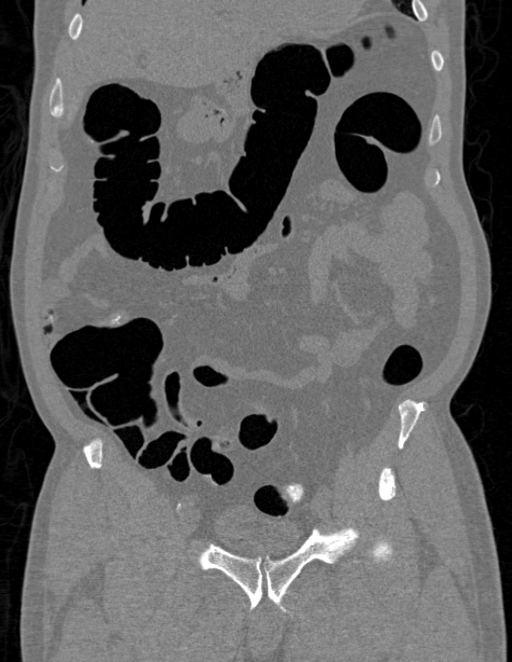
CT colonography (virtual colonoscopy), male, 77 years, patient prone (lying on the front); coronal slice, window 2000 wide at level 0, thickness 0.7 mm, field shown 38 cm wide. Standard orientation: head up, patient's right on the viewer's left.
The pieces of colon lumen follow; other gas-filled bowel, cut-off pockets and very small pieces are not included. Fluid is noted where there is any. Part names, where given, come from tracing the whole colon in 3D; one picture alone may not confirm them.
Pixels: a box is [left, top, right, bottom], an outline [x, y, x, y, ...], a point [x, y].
Colon lumen: 9 pieces.
1. Loop of colon, on the patient's right: [51, 318, 162, 425]; 4.1 cm wide.
2. Loop of colon, across the midline: outline [288, 45, 312, 46, 329, 82, 320, 94, 304, 89, 316, 102, 311, 133, 265, 228, 240, 251, 225, 245, 224, 255, 210, 264, 190, 264, 186, 255, 184, 266, 167, 270, 141, 256, 121, 255, 94, 209, 94, 183, 108, 179, 96, 177, 95, 165, 101, 157, 116, 156, 104, 153, 104, 144, 130, 132, 120, 128, 99, 141, 87, 133, 84, 116, 92, 94, 118, 84, 153, 102, 159, 112, 156, 131, 138, 139, 157, 139, 157, 157, 146, 162, 157, 162, 160, 170, 149, 180, 157, 183, 151, 200, 140, 207, 143, 225, 157, 203, 164, 204, 163, 222, 174, 202, 190, 198, 195, 206, 196, 195, 216, 191, 246, 213, 229, 180, 247, 154, 254, 112, 266, 112, 254, 103, 252, 80, 266, 54]; 4.1 cm wide.
3. Loop of colon, on the patient's right: outline [202, 438, 208, 439, 210, 442, 210, 450, 213, 453, 220, 454, 229, 460, 232, 466, 232, 474, 227, 481, 218, 483, 210, 472, 201, 472, 193, 464, 191, 459, 192, 447]; 1.7 cm wide.
4. Loop of colon, near the midline: [240, 415, 276, 449]; 2.2 cm wide.
5. Loop of colon, near the midline: [254, 485, 286, 514]; 1.8 cm wide.
6. Loop of colon, on the patient's left: [284, 484, 303, 501]; 1.1 cm wide; fluid-filled, almost no gas, contrast-tagged, about 680 HU.
7. Loop of colon, on the patient's left: [327, 45, 352, 76]; 1.8 cm wide.
8. Loop of colon, on the patient's left: [335, 93, 420, 191]; 3.5 cm wide.
9. Loop of colon, on the patient's left: [384, 345, 421, 384]; 2.4 cm wide.